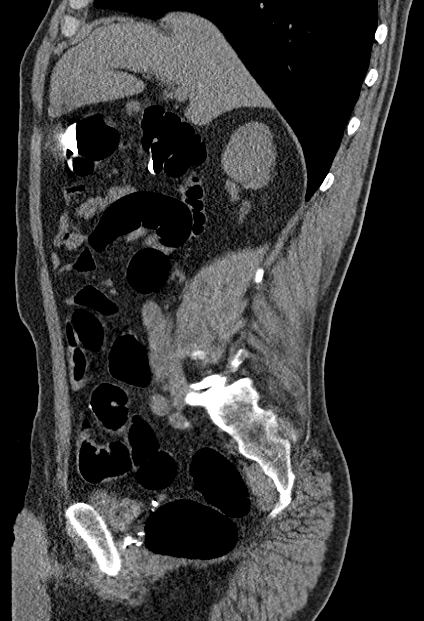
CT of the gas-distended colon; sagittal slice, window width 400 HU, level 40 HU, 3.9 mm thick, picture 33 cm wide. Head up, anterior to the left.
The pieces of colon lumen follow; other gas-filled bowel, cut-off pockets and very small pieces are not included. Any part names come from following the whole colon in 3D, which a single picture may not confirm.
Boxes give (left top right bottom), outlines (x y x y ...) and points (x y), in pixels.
Patient prone (face down): fluid settles along the front wall.
The plane lies 5 cm right of the midline. 7 separate pieces of colon lumen.
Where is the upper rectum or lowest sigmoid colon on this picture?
Outline (202 450 215 452 236 472 247 499 247 506 242 514 233 515 226 512 209 501 203 491 196 487 196 477 192 468 197 454), 3.0 cm wide, gas only.
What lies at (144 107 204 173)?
Right colic (hepatic) flexure running into the ascending colon, 2.3 cm wide, gas-filled; some tagged residue lies along the wall.
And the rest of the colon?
Transverse colon, outline (88 120 113 129 116 132 117 142 109 152 104 148 99 159 95 159 82 153 81 142 85 132 77 130 78 155 75 159 91 165 89 172 80 174 68 164 69 149 65 145 65 134 74 123), 2.1 cm wide, about 25% fluid, tagged bright, near 1680 HU, up to 12 mm deep, fluid at (65 123 79 168).
Sigmoid colon, outline (105 384 118 389 125 398 123 402 119 401 117 398 113 398 107 405 113 411 125 411 122 422 117 426 105 423 94 410 92 405 94 392 101 385), 1.4 cm wide, no fluid.
Sigmoid colon, (132 424 155 462), 1.6 cm wide, gas only.
Sigmoid colon, (138 454 174 488), 2.2 cm wide, gas-filled, no fluid.
Rectum, (148 502 234 556), 4.1 cm wide, filled with gas.